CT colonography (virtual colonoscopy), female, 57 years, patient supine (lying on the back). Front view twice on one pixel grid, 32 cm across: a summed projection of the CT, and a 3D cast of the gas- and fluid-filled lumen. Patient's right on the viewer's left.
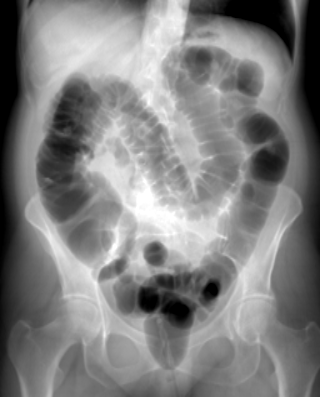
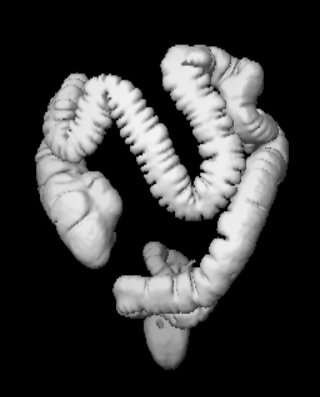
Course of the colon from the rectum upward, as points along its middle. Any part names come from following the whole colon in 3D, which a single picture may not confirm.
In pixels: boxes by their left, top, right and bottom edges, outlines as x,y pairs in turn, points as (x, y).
Rectum: (174, 359) to (177, 321) to (156, 301) to (151, 286).
Rectosigmoid region: (151, 286) to (183, 277) to (157, 258).
Sigmoid colon: (157, 258) to (154, 255) to (171, 281) to (192, 277) to (214, 292) to (212, 292) to (190, 316) to (169, 302) to (141, 301) to (128, 289) to (164, 295) to (203, 290) to (225, 263).
Junction of the sigmoid and descending colon: (225, 263) to (241, 230) to (255, 193) to (260, 175).
Descending colon: (260, 175) to (270, 163) to (264, 133) to (253, 128) to (239, 97).
Splenic flexure: (239, 97) to (245, 76) to (211, 65).
Transverse colon: (211, 65) to (187, 57) to (183, 86) to (206, 116) to (225, 151) to (214, 190) to (183, 201) to (162, 167) to (145, 133) to (126, 98) to (99, 100) to (85, 137) to (63, 135).
Hepatic flexure: (63, 135) to (72, 99) to (82, 101) to (77, 110).
Ascending colon: (77, 110) to (66, 145) to (56, 172).
Upper cecum or lowest ascending colon: (56, 172) to (71, 196).
Cecum: (71, 196) to (89, 226).
Length along the centre, lowest rectum to cecum: 174 cm. Lumen volume: 1,590 mL gas, under 10 mL fluid. Widest in the cecum, 4.6 cm. The splenic flexure is 10 cm and the hepatic flexure 9 cm above the iliac crests. The transverse colon reaches down to 3 cm below the iliac crests.